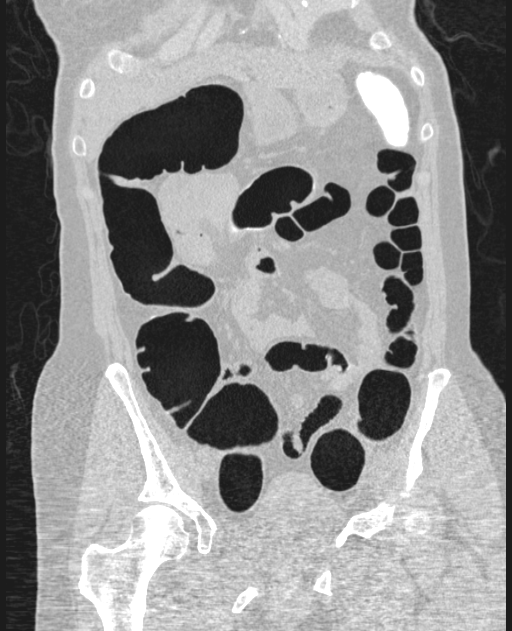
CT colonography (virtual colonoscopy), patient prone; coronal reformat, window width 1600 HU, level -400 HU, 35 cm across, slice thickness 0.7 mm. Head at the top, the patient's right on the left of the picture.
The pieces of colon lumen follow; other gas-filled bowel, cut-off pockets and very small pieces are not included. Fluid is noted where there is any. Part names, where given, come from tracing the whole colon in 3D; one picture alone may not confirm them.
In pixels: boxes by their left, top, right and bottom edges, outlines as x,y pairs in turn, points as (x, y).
The open lumen of the colon shows in 8 places.
1. Transverse colon, on the patient's right: outline (209,85,227,87,242,104,236,151,227,162,215,168,202,163,200,169,190,173,181,160,177,170,162,168,149,179,102,174,118,187,144,190,154,198,172,252,168,264,152,273,150,279,156,282,176,267,184,266,213,285,209,298,198,305,146,303,125,291,111,258,114,246,104,214,100,155,105,142,123,122,185,98,192,89); 4.8 cm wide.
2. Ascending colon, on the patient's right: (l=136, t=313, r=219, b=427); 4.7 cm wide.
3. Cecum, near the midline: (l=188, t=384, r=276, b=448); 4.0 cm wide.
4. Sigmoid colon, near the midline: (l=220, t=455, r=261, b=510); 2.9 cm wide.
5. Transverse colon, near the midline: outline (283,167,305,171,311,178,309,193,300,202,292,198,287,211,271,211,267,224,239,226,235,223,233,212,243,192,263,174); 2.7 cm wide; gas-filled; some tagged residue lies along the wall.
6. Sigmoid colon, on the patient's left: (l=311, t=429, r=363, b=490); 3.5 cm wide.
7. Left colic (splenic) flexure, on the patient's left: outline (366,71,387,78,400,93,406,108,408,124,403,146,390,144,377,118,359,92,356,80,359,73); 2.4 cm wide; filled with fluid, tagged (1210 HU).
8. Sigmoid-descending junction, on the patient's left: (l=358, t=370, r=409, b=439); 3.5 cm wide.